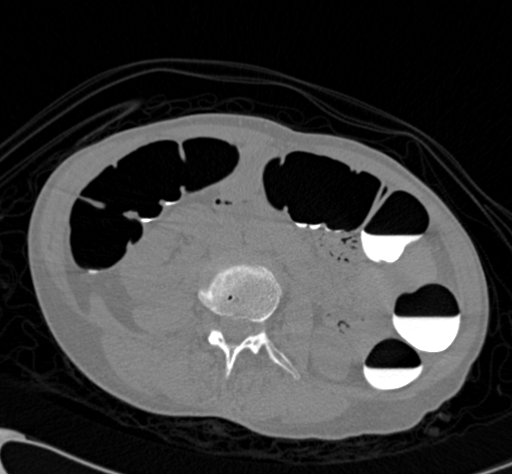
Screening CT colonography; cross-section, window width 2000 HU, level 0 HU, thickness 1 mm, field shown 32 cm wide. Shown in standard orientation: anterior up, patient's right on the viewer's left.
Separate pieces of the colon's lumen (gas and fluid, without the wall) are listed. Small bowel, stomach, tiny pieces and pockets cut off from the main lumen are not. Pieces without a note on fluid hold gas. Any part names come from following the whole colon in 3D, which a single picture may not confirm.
Positions are pixels; a box gives two corners and an outline is an SVG path.
Position: supine (lying on the back), as the fluid layers on the back side.
Height: about 3 cm above the iliac crests. 5 separate pieces of colon lumen.
| Part | Side | Place | Width | Content |
| --- | --- | --- | --- | --- |
| transverse colon running into the right colic (hepatic) flexure | on the patient's right | outline M196 138L216 139L235 147L238 156L231 171L194 190L181 184L175 203L166 205L163 198L158 200L161 209L155 216H140L132 209L123 211L124 217L140 224V236L134 242L129 239L120 258L101 272H86L88 267L78 264L72 252V209L77 199L97 209H104L106 204L81 192L107 167L116 168L121 159L151 143L175 142L178 155L185 162L183 143Z | 3.5 cm | a little fluid, up to 4 mm deep, fluid at x1=163 y1=200 x2=175 y2=205 and x1=86 y1=268 x2=104 y2=274 |
| transverse colon | on the patient's left | x1=263 y1=152 x2=379 y2=230 | 4.3 cm | under 5% fluid, tagged (870 HU), up to 5 mm deep, fluid at x1=295 y1=221 x2=323 y2=228 |
| transverse colon | on the patient's left | x1=363 y1=191 x2=428 y2=263 | 3.0 cm | 40% of it is fluid, contrast-tagged, about 1110 HU, up to 21 mm deep, fluid at x1=363 y1=231 x2=421 y2=263 |
| descending colon | on the patient's left | x1=364 y1=339 x2=421 y2=389 | 3.0 cm | about 50% fluid, tagged (1060 HU), up to 16 mm deep, fluid at x1=364 y1=364 x2=421 y2=389 |
| transverse colon | on the patient's left | x1=394 y1=285 x2=459 y2=351 | 3.8 cm | about 55% fluid, tagged bright, near 1180 HU, up to 24 mm deep, fluid at x1=394 y1=313 x2=459 y2=351 |